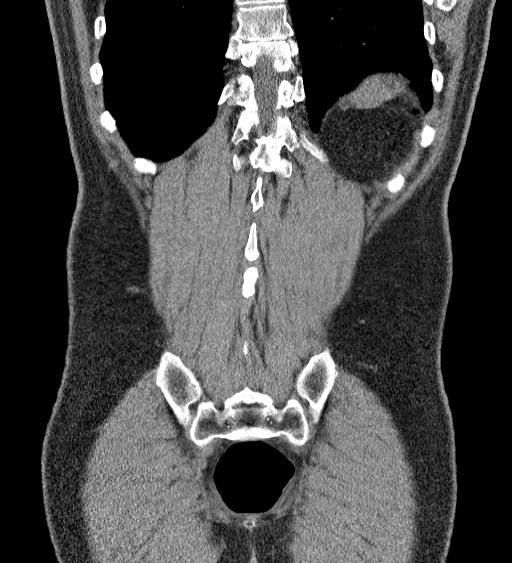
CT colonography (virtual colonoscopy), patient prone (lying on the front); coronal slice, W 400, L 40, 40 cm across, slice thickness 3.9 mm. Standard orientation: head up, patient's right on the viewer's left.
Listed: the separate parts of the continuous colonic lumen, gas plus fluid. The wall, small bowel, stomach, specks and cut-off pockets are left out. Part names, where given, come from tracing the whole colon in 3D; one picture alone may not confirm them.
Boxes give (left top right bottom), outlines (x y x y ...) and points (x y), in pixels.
Colon lumen: one piece.
1. Rectum, near the midline: (215 444 291 511); 5.0 cm wide; no fluid.